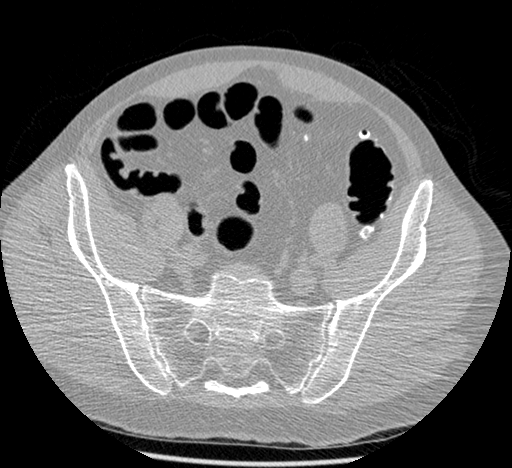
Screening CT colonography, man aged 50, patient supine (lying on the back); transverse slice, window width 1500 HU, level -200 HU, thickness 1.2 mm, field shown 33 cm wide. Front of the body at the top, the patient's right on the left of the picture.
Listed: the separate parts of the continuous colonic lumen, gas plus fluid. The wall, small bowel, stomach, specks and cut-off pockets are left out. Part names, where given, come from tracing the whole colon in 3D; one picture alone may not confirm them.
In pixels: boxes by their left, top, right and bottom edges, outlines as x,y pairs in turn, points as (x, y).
Level: about 7 cm below the top of the iliac crests. The open lumen of the colon shows in 2 places.
Sigmoid colon, near the midline, at (l=218, t=218, r=251, b=249): 1.9 cm wide, gas-filled, no fluid. Sigmoid colon near the descending colon, on the patient's left, at (l=348, t=140, r=392, b=222): 2.5 cm wide, gas, with bright residue at its wall.